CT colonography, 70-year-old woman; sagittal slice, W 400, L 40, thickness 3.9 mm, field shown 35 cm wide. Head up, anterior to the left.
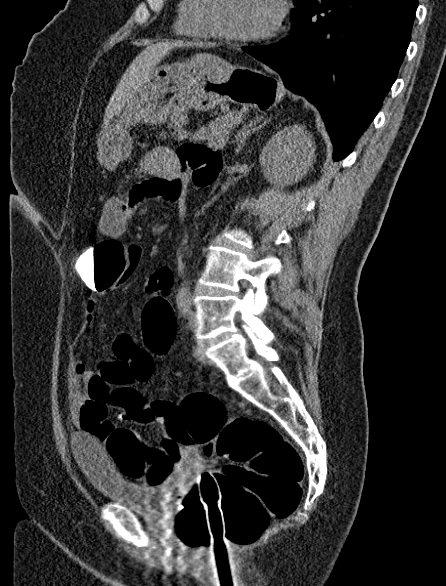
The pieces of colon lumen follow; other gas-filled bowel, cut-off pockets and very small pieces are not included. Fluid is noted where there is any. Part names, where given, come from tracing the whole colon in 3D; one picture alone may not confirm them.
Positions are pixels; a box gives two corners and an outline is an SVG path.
Position: prone (face down), as the fluid layers on the anterior side.
The plane lies 2 cm left of the midline. 8 separate pieces of colon lumen.
1. Colonic loop: x1=76 y1=241 x2=123 y2=290; 3.2 cm wide; 35% of it is fluid, tagged (710 HU), up to 16 mm deep, fluid at x1=76 y1=246 x2=96 y2=289.
2. Colonic loop: outline M124 389L133 390L140 399L145 401L140 407V410L142 412H147V414L149 415L148 419L142 420L131 416L125 406L115 401L116 393Z; 1.4 cm wide.
3. Colonic loop: x1=142 y1=298 x2=173 y2=350; 2.5 cm wide.
4. Rectum: outline M194 490L196 492V499L203 511L204 525L208 537L205 541L207 543L203 542L197 545L187 543L180 535L178 527V516L187 507L185 501Z; 2.1 cm wide; gas, with bright residue at its wall.
5. Colonic loop: x1=181 y1=393 x2=223 y2=442; 3.0 cm wide.
6. Colonic loop: outline M206 473L211 478L210 481L212 484L213 483L216 491L215 505L219 513L221 526V534L218 538L221 540L224 549L231 585H222L221 581L215 544L216 540L210 518V508L204 498L202 489L203 476Z; 1.0 cm wide; gas-filled; some tagged residue lies along the wall.
7. Colonic loop: outline M216 474L254 497L266 514L265 527L250 542H236L227 536V520L223 508L226 499H223L222 487Z; 3.0 cm wide; gas, with bright residue at its wall.
8. Colonic loop: outline M238 419L269 427L301 463L300 478L291 479L300 490L298 501L283 516L224 470L230 466L262 478L276 476L251 464L267 451L265 448L243 460L233 459L229 449L218 451L221 434Z; 2.7 cm wide.